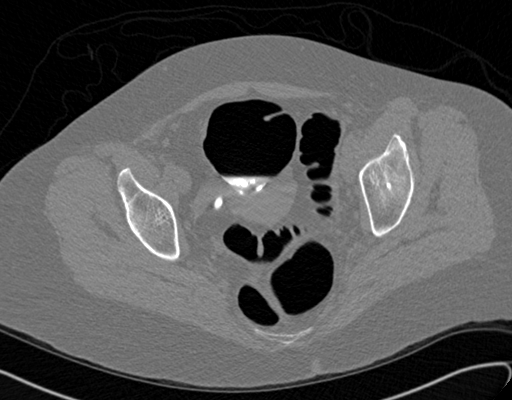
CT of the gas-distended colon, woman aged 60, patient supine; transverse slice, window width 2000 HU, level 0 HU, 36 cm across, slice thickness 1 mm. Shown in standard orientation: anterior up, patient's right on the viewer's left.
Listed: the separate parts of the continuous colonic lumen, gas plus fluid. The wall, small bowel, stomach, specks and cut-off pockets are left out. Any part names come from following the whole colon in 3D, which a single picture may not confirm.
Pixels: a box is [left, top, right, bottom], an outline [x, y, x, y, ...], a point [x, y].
The slice lies about 11 cm below the top of the iliac crests. Colon lumen: 7 pieces.
1. Colonic loop, near the midline: [204, 100, 295, 174]; 4.5 cm wide; gas, with bright residue at its wall.
2. Colonic loop, near the midline: [224, 225, 257, 260]; 1.8 cm wide; filled with gas.
3. Colonic loop, near the midline: outline [244, 286, 254, 289, 264, 299, 267, 305, 277, 316, 277, 320, 274, 323, 262, 324, 256, 322, 244, 313, 239, 305, 238, 297]; 1.8 cm wide; gas-filled, no fluid.
4. Colonic loop, near the midline: outline [284, 227, 288, 230, 290, 238, 282, 245, 278, 254, 271, 260, 261, 258, 264, 254, 264, 245, 262, 239, 264, 236, 269, 231, 272, 231, 277, 237, 279, 237, 281, 235, 281, 231, 284, 230]; 1.3 cm wide; gas-filled, no fluid.
5. Colonic loop: [272, 243, 332, 313]; 3.7 cm wide; filled with gas.
6. Colonic loop, on the patient's left: [300, 113, 339, 178]; 2.5 cm wide; gas-filled, no fluid.
7. Colonic loop, on the patient's left: [312, 185, 330, 201]; 1.1 cm wide; gas-filled, no fluid.